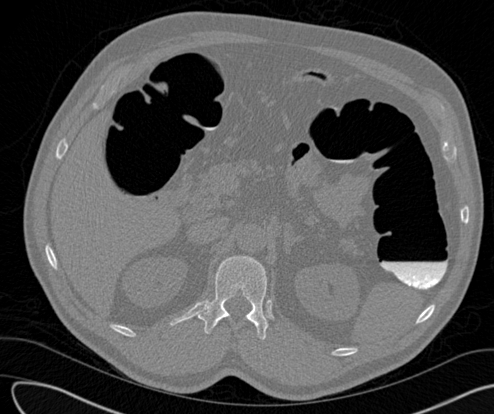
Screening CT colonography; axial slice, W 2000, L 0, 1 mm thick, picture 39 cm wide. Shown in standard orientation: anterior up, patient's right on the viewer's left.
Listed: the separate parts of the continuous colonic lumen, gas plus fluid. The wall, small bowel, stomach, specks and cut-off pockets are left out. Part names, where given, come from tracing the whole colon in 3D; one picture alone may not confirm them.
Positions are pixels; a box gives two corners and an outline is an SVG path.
Patient supine: fluid settles along the posterior wall.
Height: about 12 cm above the iliac crests. The open lumen of the colon shows in 2 places.
| Part | Side | Place | Width | Content |
| --- | --- | --- | --- | --- |
| transverse colon running into the hepatic flexure | on the patient's right | outline M189 53L209 62L222 81L221 92L212 99L221 108L219 121L206 126L183 113L181 117L201 129L203 136L179 155L176 169L159 188L145 194L131 193L117 184L106 158L110 128L124 129L113 118L116 105L125 94L134 91L149 105L152 98L143 89L146 84L167 96L168 83L151 80V74L161 63Z | 5.2 cm | gas-filled; some tagged residue lies along the wall |
| stretch from the descending colon to the transverse colon | on the patient's left | outline M360 99L369 102L370 112L376 103H382L405 115L430 162L437 212L446 241L445 270L431 287L410 286L380 264L379 241L391 236L392 231L380 233L375 228L374 213L379 205L375 203L373 188L390 166L373 165L392 147L374 152L363 150L353 161L338 163L320 151L310 134V127L321 112L332 109L339 117L347 103Z | 4.7 cm | 10% of it is fluid, tagged bright, near 640 HU, up to 23 mm deep, fluid at x1=332 y1=159 x2=353 y2=163 and x1=380 y1=259 x2=446 y2=288 |